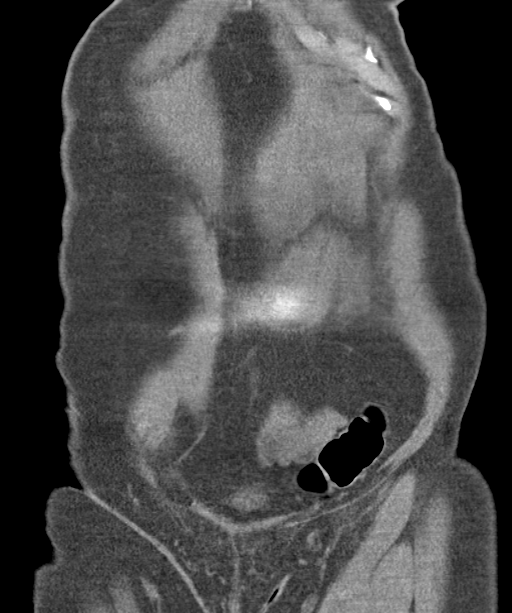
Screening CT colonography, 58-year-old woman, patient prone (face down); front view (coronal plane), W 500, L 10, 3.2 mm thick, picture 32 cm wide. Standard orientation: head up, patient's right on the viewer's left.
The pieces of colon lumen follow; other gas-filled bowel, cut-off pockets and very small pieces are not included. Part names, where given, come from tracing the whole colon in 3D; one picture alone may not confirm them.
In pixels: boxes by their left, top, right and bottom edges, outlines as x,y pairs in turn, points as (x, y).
The open lumen of the colon shows in 2 places.
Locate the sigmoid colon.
On the patient's left, (l=301, t=465, r=324, b=488), 1.2 cm wide, gas only; on the patient's left, outline (358,418,378,432,381,440,380,449,349,482,339,484,321,462,320,456,330,442,339,441,343,435,349,434,351,426), 2.4 cm wide, filled with gas.